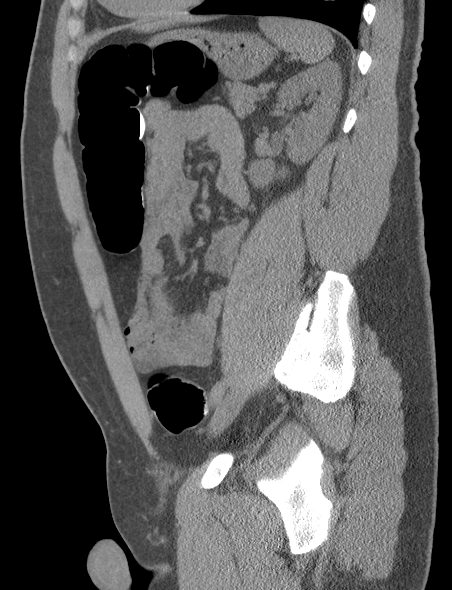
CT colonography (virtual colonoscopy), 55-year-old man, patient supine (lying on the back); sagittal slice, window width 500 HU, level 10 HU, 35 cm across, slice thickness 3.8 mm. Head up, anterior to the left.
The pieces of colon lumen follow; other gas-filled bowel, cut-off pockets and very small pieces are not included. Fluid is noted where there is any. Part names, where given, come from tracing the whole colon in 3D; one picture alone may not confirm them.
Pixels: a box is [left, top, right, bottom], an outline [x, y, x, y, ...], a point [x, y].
The plane lies 6 cm left of the midline. 2 separate pieces of colon lumen.
1. Transverse colon: outline [173, 43, 194, 46, 202, 56, 200, 69, 205, 73, 209, 64, 214, 75, 189, 99, 178, 93, 179, 84, 171, 84, 161, 93, 152, 91, 153, 83, 149, 81, 143, 94, 134, 85, 122, 86, 136, 101, 127, 108, 136, 110, 144, 123, 143, 134, 137, 138, 143, 149, 139, 185, 142, 213, 136, 243, 126, 251, 114, 251, 99, 233, 90, 201, 84, 162, 87, 145, 80, 132, 82, 70, 99, 51, 111, 46, 122, 47, 130, 61, 130, 48, 139, 45, 149, 51, 149, 71, 155, 79, 154, 52]; 4.5 cm wide; a little fluid, contrast-tagged, about 720 HU, up to 5 mm deep, fluid at [138, 115, 144, 136].
2. Sigmoid colon: outline [172, 380, 183, 385, 190, 385, 199, 392, 204, 392, 209, 398, 208, 404, 200, 407, 200, 410, 205, 410, 205, 413, 201, 412, 194, 424, 188, 424, 176, 432, 162, 422, 149, 398, 149, 393]; 3.3 cm wide; a trace of fluid.